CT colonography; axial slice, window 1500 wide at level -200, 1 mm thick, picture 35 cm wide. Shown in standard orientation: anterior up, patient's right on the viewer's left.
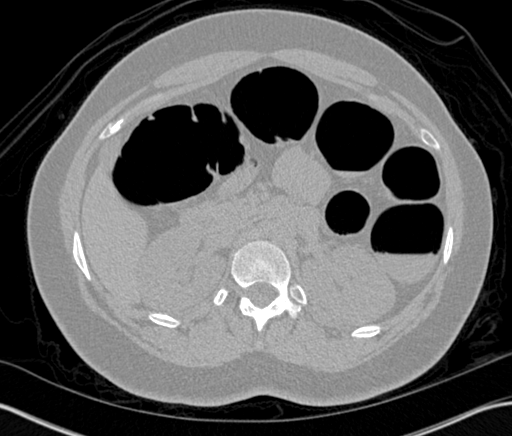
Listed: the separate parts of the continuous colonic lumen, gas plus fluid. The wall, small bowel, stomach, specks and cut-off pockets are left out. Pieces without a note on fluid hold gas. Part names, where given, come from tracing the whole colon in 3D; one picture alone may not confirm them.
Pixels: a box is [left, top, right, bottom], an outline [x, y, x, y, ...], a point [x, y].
The fluid lies against the back wall of the bowel, so the patient is supine (lying on the back).
Height: about 13 cm above the iliac crests. Colon lumen: 6 pieces.
1. Hepatic flexure running into the ascending colon, on the patient's right: [113, 104, 243, 204]; 5.6 cm wide.
2. Transverse colon, near the midline: [231, 67, 317, 142]; 4.7 cm wide.
3. Transverse colon, on the patient's left: [316, 101, 393, 170]; 4.6 cm wide.
4. Sigmoid colon, on the patient's left: [326, 191, 368, 233]; 2.7 cm wide.
5. Descending colon, on the patient's left: [371, 204, 442, 281]; 4.6 cm wide; fluid fills about 35%, untagged (40 HU), up to 22 mm deep, fluid at [373, 250, 438, 281].
6. Sigmoid colon, on the patient's left: [383, 147, 439, 199]; 3.5 cm wide.